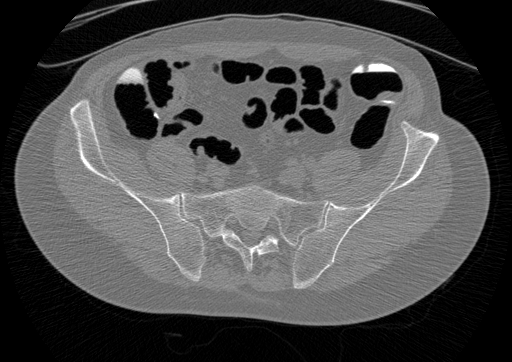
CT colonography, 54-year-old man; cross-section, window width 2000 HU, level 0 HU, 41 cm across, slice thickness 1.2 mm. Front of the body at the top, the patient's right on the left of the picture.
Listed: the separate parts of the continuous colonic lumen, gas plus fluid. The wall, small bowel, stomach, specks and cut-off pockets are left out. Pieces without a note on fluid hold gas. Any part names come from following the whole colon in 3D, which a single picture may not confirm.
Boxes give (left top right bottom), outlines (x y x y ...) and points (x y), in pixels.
The fluid lies against the front wall of the bowel, so the patient is prone.
Level: about 5 cm below the iliac crests. The open lumen of the colon shows in 3 places.
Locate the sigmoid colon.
On the patient's left, (351 64 401 98), 2.4 cm wide, about 25% fluid, tagged (1230 HU), up to 9 mm deep, fluid at (352 64 396 74).
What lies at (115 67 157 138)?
Cecum, 2.4 cm wide, fluid fills about 20%, tagged bright, near 640 HU, up to 15 mm deep, fluid at (116 67 143 85).
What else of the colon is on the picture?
Junction of the sigmoid and descending colon, on the patient's left, outline (373 106 384 106 388 108 382 133 370 147 364 148 354 145 351 137 355 125 362 115), 2.1 cm wide.